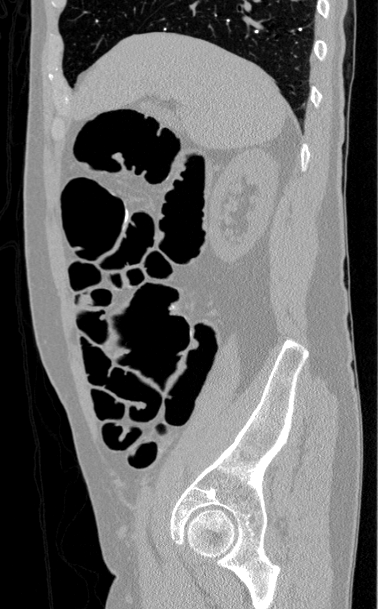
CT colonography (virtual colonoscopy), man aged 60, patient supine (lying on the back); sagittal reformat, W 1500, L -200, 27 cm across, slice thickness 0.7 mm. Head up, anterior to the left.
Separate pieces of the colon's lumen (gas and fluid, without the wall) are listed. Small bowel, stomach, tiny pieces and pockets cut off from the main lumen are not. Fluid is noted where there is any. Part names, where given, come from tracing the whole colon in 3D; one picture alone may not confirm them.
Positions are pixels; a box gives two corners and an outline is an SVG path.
The plane lies 6 cm right of the midline. Colon lumen: 3 pieces.
1. Transverse colon: x1=61 y1=178 x2=128 y2=259; 4.2 cm wide; a little fluid, tagged (480 HU), up to 5 mm deep, fluid at x1=122 y1=207 x2=128 y2=223.
2. Transverse colon near the hepatic flexure: outline M120 109L134 110L144 119L153 118L158 124L157 137L165 128L178 139L179 149L166 176L159 182H149L146 169L138 174L134 164L128 169L120 151L110 155L120 166L117 171L95 169L76 157L74 145L84 125L100 114Z; 3.0 cm wide.
3. Cecum: outline M147 283L177 292V299L167 306L168 315L183 317L188 325V343L175 354L179 358L163 382V388L139 369L119 363L131 349L120 343L122 336L115 317L126 312L135 293Z; 3.7 cm wide.